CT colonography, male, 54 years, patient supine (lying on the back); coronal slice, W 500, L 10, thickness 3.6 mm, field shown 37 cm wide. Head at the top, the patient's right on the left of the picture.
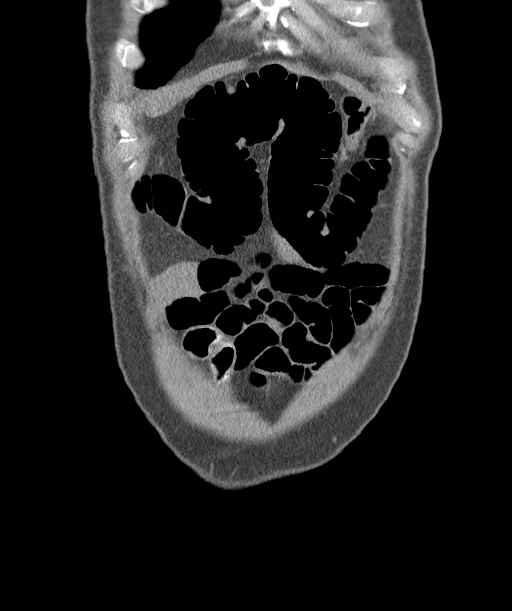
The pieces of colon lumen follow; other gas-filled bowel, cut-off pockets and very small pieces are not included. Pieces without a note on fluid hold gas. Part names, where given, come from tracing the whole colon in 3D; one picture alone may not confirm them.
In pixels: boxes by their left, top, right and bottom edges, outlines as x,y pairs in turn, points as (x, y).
The open lumen of the colon shows in 6 places.
1. Right colic (hepatic) flexure, on the patient's right: (l=135, t=184, r=144, b=208); 0.5 cm wide.
2. Right colic (hepatic) flexure, on the patient's right: (l=142, t=178, r=150, b=206); 0.4 cm wide.
3. Right colic (hepatic) flexure, on the patient's right: (l=153, t=177, r=183, b=222); 2.1 cm wide.
4. Transverse colon, across the midline: outline (270,66,286,72,285,82,294,76,295,90,302,78,316,81,333,105,325,114,339,119,336,148,321,147,330,156,318,157,332,162,329,182,312,183,326,194,319,207,305,211,307,219,320,214,321,237,332,233,329,215,337,216,332,208,338,197,358,204,344,192,345,179,364,186,354,170,365,165,382,175,364,226,353,247,340,250,344,257,337,265,308,261,272,218,269,173,272,146,287,125,283,116,269,138,249,144,241,134,232,144,247,151,242,160,253,161,248,173,256,173,261,186,250,196,260,200,259,208,247,209,260,215,256,229,238,232,241,241,227,252,186,232,189,198,215,203,210,194,199,194,201,186,192,187,195,180,186,177,192,173,182,163,190,157,178,153,178,141,186,137,179,133,180,122,195,120,186,115,189,102,207,87,216,96,217,83,228,96,240,82,249,89,247,77,255,73,259,80); 3.8 cm wide.
5. Transverse colon, on the patient's left: (l=370, t=141, r=384, b=156); 0.8 cm wide.
6. Transverse colon, on the patient's left: (l=372, t=161, r=387, b=172); 0.6 cm wide.